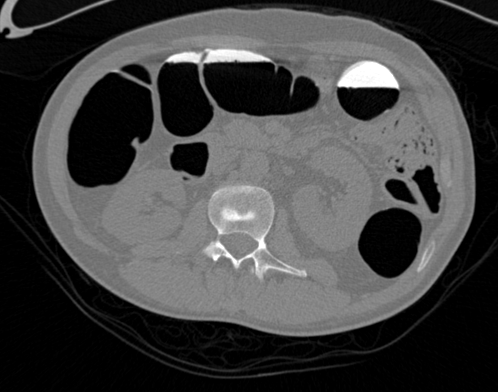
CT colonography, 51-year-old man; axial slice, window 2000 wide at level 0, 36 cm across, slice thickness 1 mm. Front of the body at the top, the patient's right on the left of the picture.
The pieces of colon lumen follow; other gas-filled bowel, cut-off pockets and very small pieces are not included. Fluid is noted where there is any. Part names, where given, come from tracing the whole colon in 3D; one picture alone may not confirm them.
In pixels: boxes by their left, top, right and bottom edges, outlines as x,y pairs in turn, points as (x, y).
Position: prone, as the fluid layers on the anterior side.
The slice lies about 7 cm above the top of the iliac crests. Colon lumen: 6 pieces.
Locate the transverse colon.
On the patient's right, (l=158, t=52, r=212, b=135), 3.5 cm wide, fluid fills about 10%, contrast-tagged, about 880 HU, up to 10 mm deep, fluid at (l=165, t=52, r=199, b=65); near the midline, (l=204, t=48, r=318, b=115), 4.5 cm wide, 15% of it is fluid, tagged bright, near 860 HU, up to 12 mm deep, fluid at (l=204, t=48, r=269, b=64); on the patient's left, (l=337, t=61, r=398, b=119), 4.0 cm wide, fluid fills about 50%, contrast-tagged, about 1050 HU, up to 21 mm deep, fluid at (l=337, t=61, r=398, b=89).
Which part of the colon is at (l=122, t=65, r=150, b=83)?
Ascending colon, 0.8 cm wide.
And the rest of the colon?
Ascending colon near the right colic (hepatic) flexure, on the patient's right, (l=68, t=73, r=152, b=186), 4.8 cm wide.
Descending colon, on the patient's left, (l=359, t=208, r=420, b=277), 4.2 cm wide.